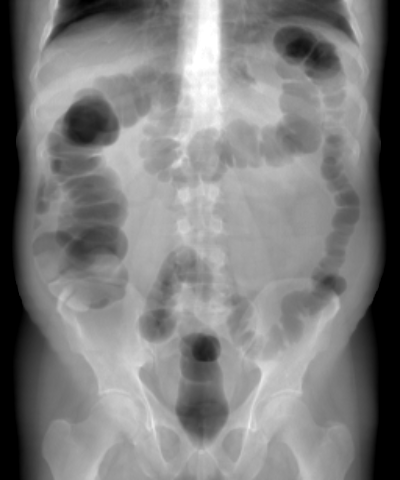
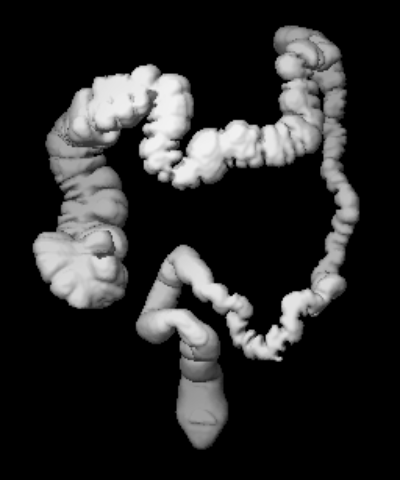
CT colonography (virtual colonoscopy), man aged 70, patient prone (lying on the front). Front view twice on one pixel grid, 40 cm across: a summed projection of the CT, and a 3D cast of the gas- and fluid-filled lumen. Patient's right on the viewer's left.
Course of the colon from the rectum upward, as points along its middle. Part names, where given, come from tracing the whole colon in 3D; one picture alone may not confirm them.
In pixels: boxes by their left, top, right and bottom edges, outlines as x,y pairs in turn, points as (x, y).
Rectum: (204, 439) -> (207, 406) -> (207, 370) -> (202, 357).
Rectosigmoid region: (202, 357) -> (198, 347) -> (209, 346).
Sigmoid colon: (209, 346) -> (187, 324) -> (155, 325) -> (163, 308) -> (172, 271) -> (192, 268) -> (216, 294) -> (240, 315) -> (254, 345) -> (284, 336) -> (299, 304).
Junction of the sigmoid and descending colon: (299, 304) -> (334, 290) -> (323, 281) -> (330, 271).
Descending colon: (330, 271) -> (341, 234) -> (350, 202) -> (330, 172) -> (334, 143) -> (331, 108) -> (333, 72) -> (319, 53) -> (296, 47) -> (290, 46).
Splenic flexure: (290, 46) -> (321, 46) -> (310, 59) -> (292, 54).
Transverse colon: (292, 54) -> (299, 77) -> (297, 114) -> (291, 141) -> (259, 147) -> (224, 147) -> (191, 170) -> (164, 159) -> (170, 121) -> (163, 90) -> (126, 101) -> (96, 116) -> (81, 119).
Right colic (hepatic) flexure: (81, 119) -> (85, 125) -> (75, 142).
Ascending colon: (75, 142) -> (80, 180) -> (93, 215) -> (87, 245) -> (66, 249) -> (57, 242).
Upper cecum or lowest ascending colon: (57, 242) -> (59, 259).
Cecum: (59, 259) -> (95, 272) -> (104, 271).
Centerline length 192 cm. It holds 1,750 mL of gas and 140 mL of fluid. The largest share of the fluid, 60 mL, is in the cecum. The lumen is widest in the rectum (3.6 cm). The splenic flexure is 23 cm and the hepatic flexure 15 cm above the top of the iliac crests.